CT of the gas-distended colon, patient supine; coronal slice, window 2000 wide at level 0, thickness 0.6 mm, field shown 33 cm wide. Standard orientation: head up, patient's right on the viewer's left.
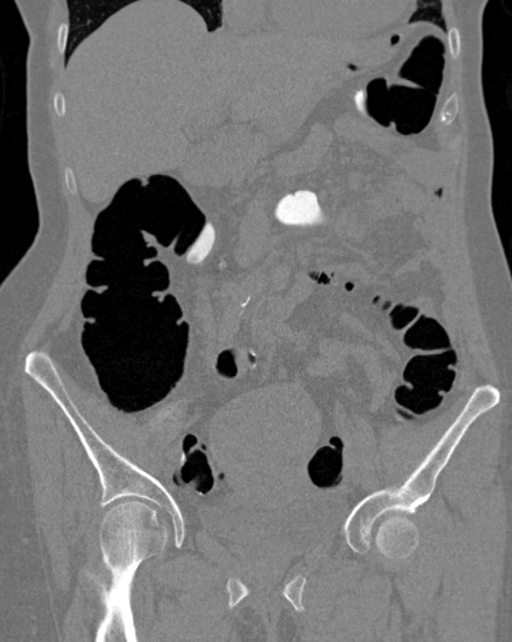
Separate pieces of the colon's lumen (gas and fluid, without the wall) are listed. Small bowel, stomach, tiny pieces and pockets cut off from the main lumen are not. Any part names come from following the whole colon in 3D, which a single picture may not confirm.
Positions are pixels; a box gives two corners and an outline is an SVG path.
The open lumen of the colon shows in 10 places.
1. Stretch from the right colic (hepatic) flexure to the cecum-ascending junction, on the patient's right: outline M155 175L182 187L204 217L201 228L212 226L215 240L196 263L185 256L196 236L177 253L178 234L163 245L139 230L145 246L156 252L142 264L158 261L167 271L166 288L150 295L158 302L174 297L181 312L175 324L186 323L187 341L174 385L143 409L127 411L110 400L86 354L84 326L96 319L84 315L82 300L89 290L100 295L109 288L87 281L91 262L105 259L93 251L98 215L126 182L137 180L144 187Z; 5.9 cm wide; a little fluid, contrast-tagged, about 720 HU, fluid at x1=185 y1=226 x2=215 y2=261.
2. Sigmoid colon, on the patient's right: outline M195 451H199L205 456L207 465L210 470V475L212 477L211 486L204 492L198 490L200 485V477L198 475L187 482L184 481L182 477V467L185 465L188 457Z; 1.3 cm wide; no fluid.
3. Sigmoid colon, on the patient's right: x1=184 y1=435 x2=196 y2=452; 0.7 cm wide; gas-filled, no fluid.
4. Sigmoid colon, near the midline: x1=217 y1=351 x2=236 y2=376; 1.1 cm wide; gas only.
5. Transverse colon, on the patient's left: x1=275 y1=190 x2=328 y2=231; 2.3 cm wide; filled with fluid, tagged bright, near 920 HU.
6. Sigmoid colon, on the patient's left: x1=309 y1=437 x2=342 y2=486; 1.9 cm wide; no fluid.
7. Left colic (splenic) flexure running into the transverse colon, on the patient's left: outline M430 36L443 47L440 83L427 123L416 133L404 134L397 129L394 120L387 125L381 124L369 113L367 87L371 81L383 79L387 90L392 86L423 89L422 85L402 76L401 69L415 47Z; 2.6 cm wide; gas only.
8. Junction of the sigmoid and descending colon, on the patient's left: x1=391 y1=306 x2=416 y2=327; 1.1 cm wide; gas only.
9. Junction of the sigmoid and descending colon, on the patient's left: outline M447 351H453L455 356V361L449 362L446 366L449 371L454 372V376L448 390L437 391L441 397L438 404L421 412L400 404L396 399L397 388L404 386L410 391L414 387L404 376L412 358L440 355Z; 2.4 cm wide; filled with gas.
10. Junction of the sigmoid and descending colon, on the patient's left: x1=405 y1=316 x2=449 y2=349; 1.9 cm wide; filled with gas.